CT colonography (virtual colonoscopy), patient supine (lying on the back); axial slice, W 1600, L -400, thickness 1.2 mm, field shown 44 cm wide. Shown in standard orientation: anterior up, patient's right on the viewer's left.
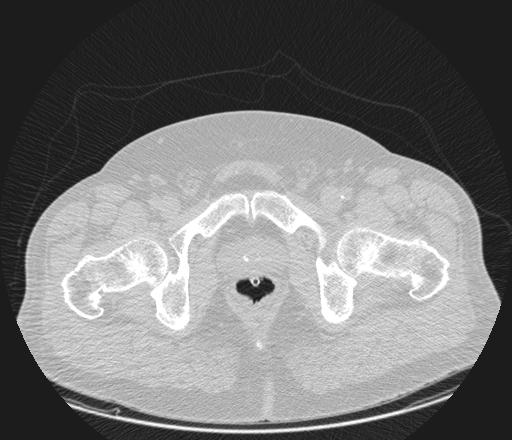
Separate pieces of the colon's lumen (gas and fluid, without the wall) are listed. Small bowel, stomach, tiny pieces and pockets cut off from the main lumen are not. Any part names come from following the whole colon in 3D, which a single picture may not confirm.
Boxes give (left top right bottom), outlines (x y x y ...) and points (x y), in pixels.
Level: about 18 cm below the top of the iliac crests. Colon lumen: one piece.
Rectum, near the midline, at outline (264 278 271 282 273 288 270 291 266 292 258 300 256 299 254 301 250 295 238 291 237 284 239 282 248 280 253 287 257 288): 1.2 cm wide, filled with gas.